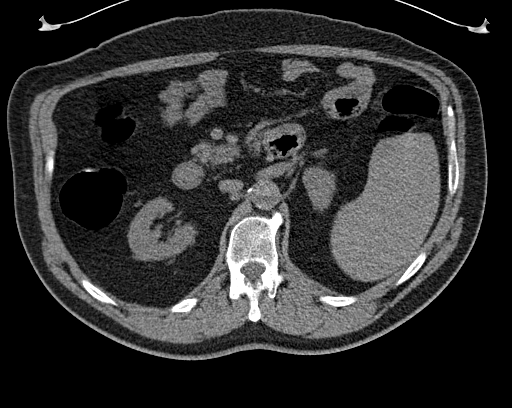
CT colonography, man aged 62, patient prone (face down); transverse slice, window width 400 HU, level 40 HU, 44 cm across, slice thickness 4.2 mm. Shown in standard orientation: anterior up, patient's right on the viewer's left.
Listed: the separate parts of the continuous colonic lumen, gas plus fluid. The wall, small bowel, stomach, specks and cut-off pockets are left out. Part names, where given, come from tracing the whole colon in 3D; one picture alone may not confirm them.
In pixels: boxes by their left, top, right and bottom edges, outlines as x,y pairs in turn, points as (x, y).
The slice lies about 12 cm above the iliac crests. Colon lumen: 5 pieces.
Colon, on the patient's right, at (l=61, t=173, r=120, b=227): 4.2 cm wide, gas-filled, no fluid. Colon, on the patient's right, at (l=105, t=121, r=132, b=140): 1.4 cm wide, gas-filled, no fluid. Colon, on the patient's right, at (l=106, t=171, r=123, b=190): 0.8 cm wide, no fluid. Colon, on the patient's left, at (l=382, t=119, r=405, b=128): 0.7 cm wide, gas only. Colon, on the patient's left, at (l=384, t=87, r=437, b=115): 2.0 cm wide, gas only.
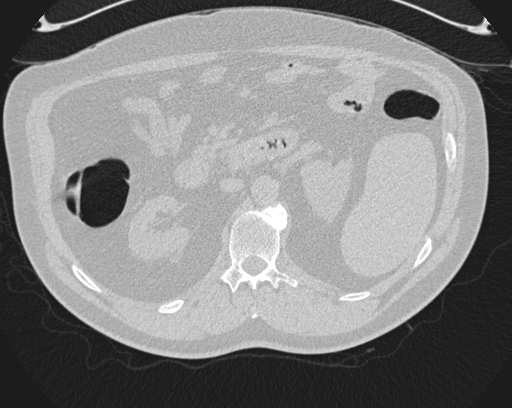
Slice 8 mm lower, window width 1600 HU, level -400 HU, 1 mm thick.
4 separate pieces of colon lumen.
Colon, on the patient's right, at (l=67, t=198, r=75, b=213): 0.6 cm wide, gas-filled, no fluid. Colon, on the patient's right, at (l=68, t=172, r=78, b=184): 0.6 cm wide, filled with gas. Colon, on the patient's right, at (l=80, t=160, r=128, b=226): 3.9 cm wide, filled with gas. Colon, on the patient's left, at (l=384, t=90, r=438, b=118): 2.3 cm wide, gas only.
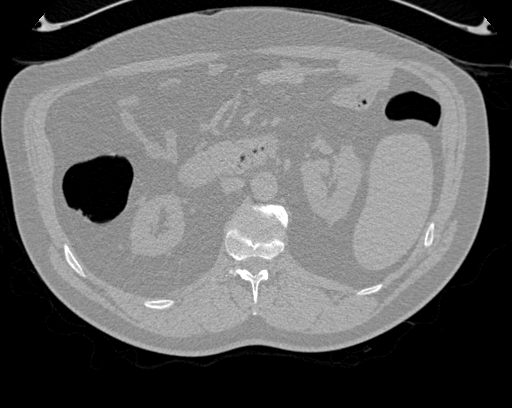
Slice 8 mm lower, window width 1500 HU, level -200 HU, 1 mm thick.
2 separate pieces of colon lumen.
Colon, on the patient's right, at (l=63, t=156, r=132, b=222): 4.8 cm wide, gas only. Colon, on the patient's left, at (l=386, t=92, r=439, b=125): 2.3 cm wide, gas only.